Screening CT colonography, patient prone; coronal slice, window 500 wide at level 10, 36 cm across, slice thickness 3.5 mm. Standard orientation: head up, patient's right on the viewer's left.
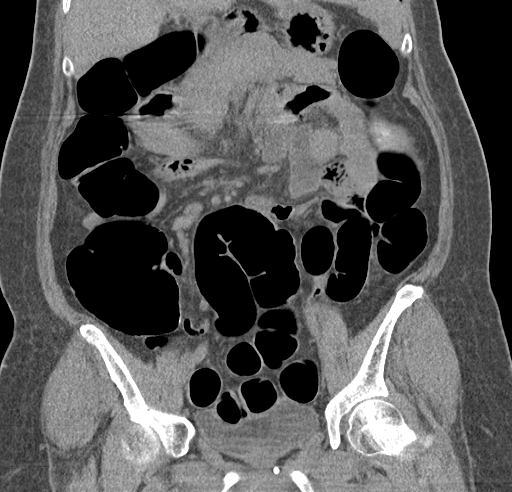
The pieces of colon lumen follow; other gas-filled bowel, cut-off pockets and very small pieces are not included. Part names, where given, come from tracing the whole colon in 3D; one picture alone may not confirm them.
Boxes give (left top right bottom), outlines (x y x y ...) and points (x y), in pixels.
Colon lumen: 14 pieces.
1. Transverse colon, on the patient's right: outline (86 116 120 123 126 132 126 144 119 143 118 154 87 165 70 177 63 177 59 162 61 149); 3.0 cm wide; gas-filled, no fluid.
2. Cecum, on the patient's right: (67 224 178 333); 5.0 cm wide; gas-filled, no fluid.
3. Transverse colon near the hepatic flexure, on the patient's right: (78 59 136 113); 3.3 cm wide; filled with gas.
4. Transverse colon, on the patient's right: (79 159 157 215); 2.8 cm wide; gas only.
5. Transverse colon, on the patient's right: outline (183 33 192 35 194 41 194 55 190 58 190 63 171 78 141 94 131 78 126 58 165 36); 2.7 cm wide; filled with gas.
6. Sigmoid colon near the rectum, across the midline: (196 206 298 333); 3.2 cm wide; gas only.
7. Sigmoid colon, near the midline: (256 333 295 367); 1.9 cm wide; filled with gas.
8. Sigmoid colon, near the midline: (261 311 292 329); 1.1 cm wide; gas only.
9. Sigmoid colon, on the patient's left: (286 364 315 401); 2.0 cm wide; no fluid.
10. Splenic flexure, on the patient's left: (339 31 397 96); 4.0 cm wide; gas only.
11. Descending colon, on the patient's left: (367 114 411 148); 1.9 cm wide; filled with fluid, untagged (90 HU).
12. Transverse colon, on the patient's left: outline (386 157 397 158 408 166 408 170 418 179 419 191 414 201 408 206 402 207 382 220 376 220 367 207 371 192 384 181 404 186 407 184 405 180 388 176 381 164 382 159); 2.2 cm wide; filled with gas.
13. Descending colon near the sigmoid colon, on the patient's left: (379 243 408 271); 1.4 cm wide; gas-filled, no fluid.
14. Descending colon, on the patient's left: (383 210 425 254); 2.5 cm wide; gas-filled, no fluid.